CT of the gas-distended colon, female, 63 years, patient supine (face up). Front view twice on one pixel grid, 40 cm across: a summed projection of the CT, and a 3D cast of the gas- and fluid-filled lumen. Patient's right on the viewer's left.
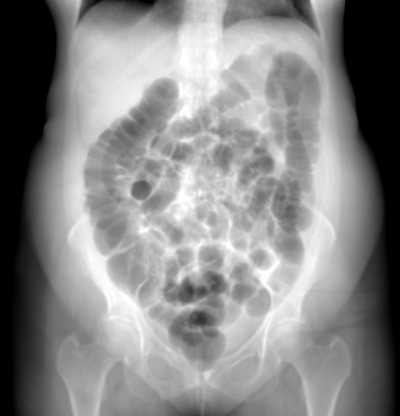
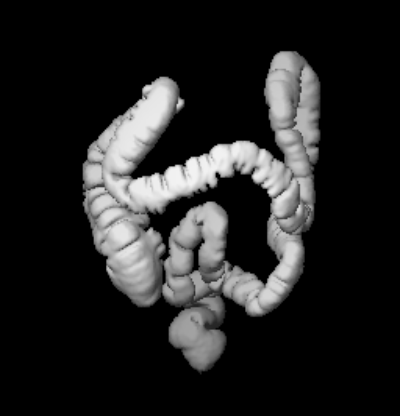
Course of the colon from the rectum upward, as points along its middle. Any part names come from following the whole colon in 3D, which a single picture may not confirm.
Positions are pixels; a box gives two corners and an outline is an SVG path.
Rectum: (x=207, y=364) -> (x=192, y=333) -> (x=209, y=317) -> (x=211, y=305).
Rectosigmoid region: (x=211, y=305) -> (x=189, y=288) -> (x=216, y=282).
Sigmoid colon: (x=216, y=282) -> (x=191, y=291) -> (x=177, y=295) -> (x=176, y=267) -> (x=181, y=238) -> (x=204, y=215) -> (x=216, y=242) -> (x=210, y=266) -> (x=234, y=280) -> (x=248, y=293) -> (x=265, y=303) -> (x=286, y=273) -> (x=293, y=256).
Junction of the sigmoid and descending colon: (x=293, y=256) -> (x=288, y=242) -> (x=284, y=217) -> (x=290, y=198).
Descending colon: (x=290, y=198) -> (x=300, y=159) -> (x=304, y=122) -> (x=301, y=82).
Splenic flexure: (x=301, y=82) -> (x=281, y=74) -> (x=281, y=96).
Transverse colon: (x=281, y=96) -> (x=284, y=132) -> (x=299, y=167) -> (x=305, y=207) -> (x=293, y=222) -> (x=287, y=196) -> (x=265, y=166) -> (x=232, y=155) -> (x=199, y=175) -> (x=165, y=192) -> (x=129, y=199) -> (x=113, y=169) -> (x=137, y=137) -> (x=148, y=122).
Hepatic flexure: (x=148, y=122) -> (x=165, y=90) -> (x=155, y=108).
Ascending colon: (x=155, y=108) -> (x=130, y=134) -> (x=106, y=162) -> (x=106, y=201) -> (x=108, y=207).
Cecum-ascending junction: (x=108, y=207) -> (x=122, y=234).
Cecum: (x=122, y=234) -> (x=136, y=266).
Centerline length 173 cm. It holds 1,250 mL of gas and 30 mL of fluid. Most fluid lies in the transverse colon (20 mL). Widest in the cecum, 4.8 cm. Above the top of the iliac crests, the splenic flexure rises 13 cm and the hepatic flexure 11 cm. The transverse colon dips 2 cm below the top of the iliac crests.